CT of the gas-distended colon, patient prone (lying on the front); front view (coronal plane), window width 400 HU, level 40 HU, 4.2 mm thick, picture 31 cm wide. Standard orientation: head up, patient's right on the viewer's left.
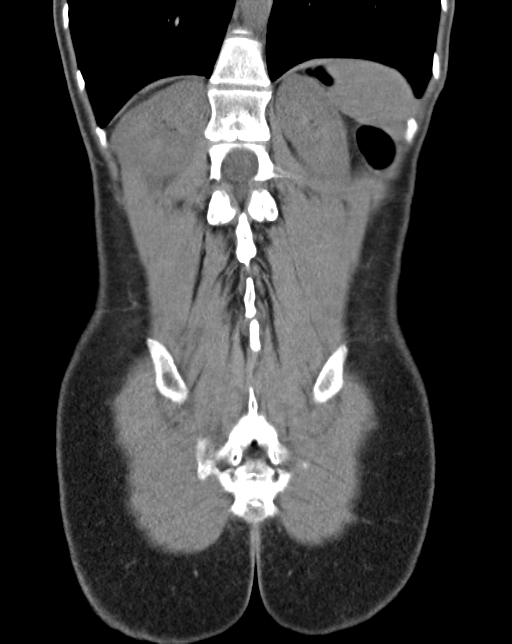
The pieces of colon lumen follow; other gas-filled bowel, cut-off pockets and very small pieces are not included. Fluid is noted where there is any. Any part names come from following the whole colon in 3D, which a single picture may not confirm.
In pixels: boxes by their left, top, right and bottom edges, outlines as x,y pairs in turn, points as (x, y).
The open lumen of the colon shows in one place.
| Part | Side | Place | Width |
| --- | --- | --- | --- |
| descending colon near the left colic (splenic) flexure | on the patient's left | (l=360, t=129, r=389, b=163) | 1.4 cm |